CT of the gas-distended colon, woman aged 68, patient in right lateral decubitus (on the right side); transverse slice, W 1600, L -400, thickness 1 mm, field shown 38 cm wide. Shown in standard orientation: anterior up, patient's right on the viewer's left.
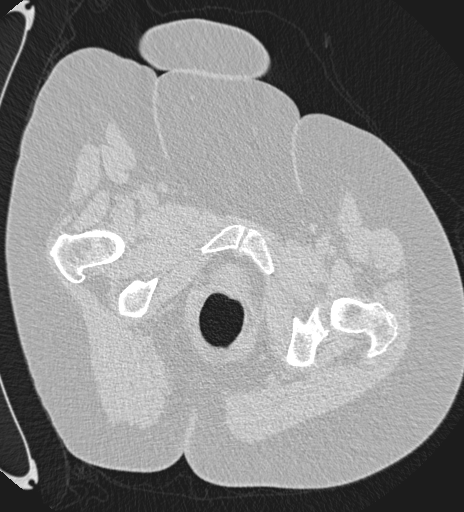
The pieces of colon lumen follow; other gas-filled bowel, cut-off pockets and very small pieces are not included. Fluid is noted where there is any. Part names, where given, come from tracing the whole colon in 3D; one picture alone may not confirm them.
Positions are pixels; a box gives two corners and an outline is an SVG path.
Level: about 16 cm below the top of the iliac crests. The open lumen of the colon shows in one place.
| Part | Side | Place | Width |
| --- | --- | --- | --- |
| rectum | near the midline | x1=200 y1=294 x2=243 y2=346 | 3.5 cm |